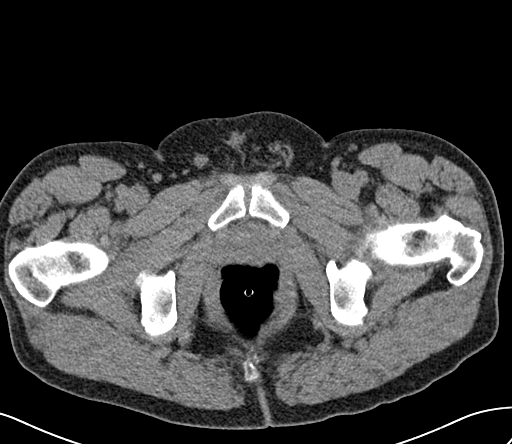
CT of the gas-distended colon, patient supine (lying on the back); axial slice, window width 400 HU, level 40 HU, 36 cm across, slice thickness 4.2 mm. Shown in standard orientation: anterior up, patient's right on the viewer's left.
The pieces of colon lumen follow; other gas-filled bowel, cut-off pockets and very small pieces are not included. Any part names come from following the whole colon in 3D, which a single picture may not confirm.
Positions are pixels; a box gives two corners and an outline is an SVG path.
The slice lies about 17 cm below the iliac crests. The open lumen of the colon shows in one place.
1. Rectum, near the midline: x1=222 y1=267 x2=276 y2=320; 3.4 cm wide; filled with gas.